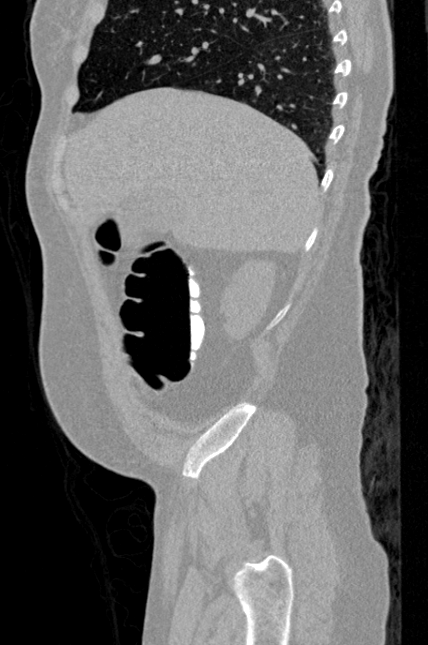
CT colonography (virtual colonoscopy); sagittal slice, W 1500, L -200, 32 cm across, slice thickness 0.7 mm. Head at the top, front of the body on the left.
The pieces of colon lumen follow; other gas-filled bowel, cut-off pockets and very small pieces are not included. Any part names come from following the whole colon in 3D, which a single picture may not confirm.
Pixels: a box is [left, top, right, bottom], an outline [x, y, x, y, ...], a point [x, y].
Position: supine (face up), as the fluid layers on the back side.
The plane lies 9 cm right of the midline. Colon lumen: 3 pieces.
1. Hepatic flexure: [96, 220, 120, 250]; 1.6 cm wide; no fluid.
2. Transverse colon running into the hepatic flexure: [100, 251, 113, 264]; 0.8 cm wide; gas only.
3. Ascending colon: [120, 249, 204, 388]; 4.1 cm wide; about 10% fluid, contrast-tagged, about 840 HU, up to 13 mm deep, fluid at [187, 278, 199, 311] and [188, 314, 204, 359].